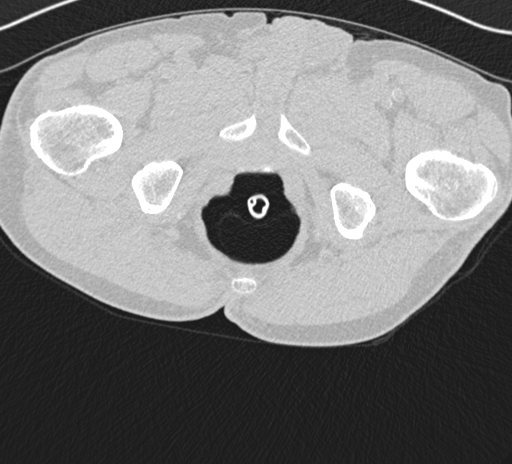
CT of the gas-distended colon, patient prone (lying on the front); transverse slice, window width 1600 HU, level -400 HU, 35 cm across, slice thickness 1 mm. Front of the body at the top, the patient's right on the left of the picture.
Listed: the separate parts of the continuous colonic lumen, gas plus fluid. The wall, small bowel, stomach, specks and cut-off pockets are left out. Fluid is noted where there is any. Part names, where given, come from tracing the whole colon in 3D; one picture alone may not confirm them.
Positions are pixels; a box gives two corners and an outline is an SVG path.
The slice lies about 18 cm below the top of the iliac crests. Colon lumen: one piece.
1. Rectum, across the midline: x1=202 y1=172 x2=299 y2=262 (without the non-lumen island at outline M256 192L264 193L270 202L267 214L263 218L258 220L254 219L249 214L246 206V199Z); 3.2 cm wide; gas-filled; some tagged residue lies along the wall.